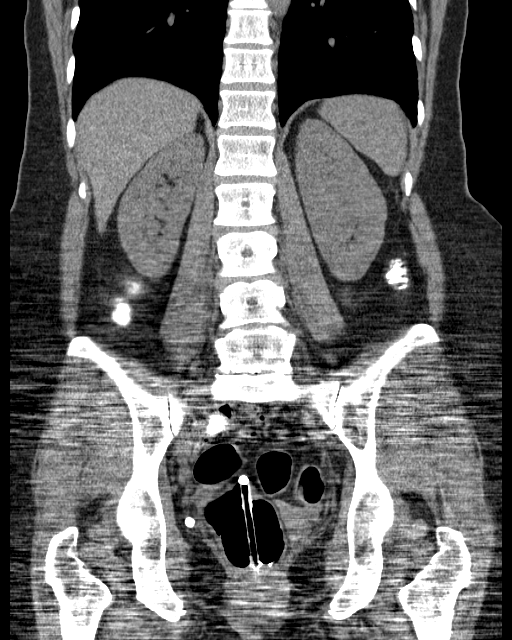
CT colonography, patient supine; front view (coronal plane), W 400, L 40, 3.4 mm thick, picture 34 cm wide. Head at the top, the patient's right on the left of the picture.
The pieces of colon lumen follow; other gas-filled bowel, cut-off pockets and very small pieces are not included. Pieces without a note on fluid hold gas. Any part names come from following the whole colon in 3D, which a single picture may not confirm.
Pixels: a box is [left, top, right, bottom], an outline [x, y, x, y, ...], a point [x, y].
Colon lumen: 5 pieces.
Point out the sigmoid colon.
Near the midline, [258, 454, 289, 492], 2.0 cm wide; on the patient's left, [304, 469, 321, 500], 1.1 cm wide.
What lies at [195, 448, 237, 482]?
Rectosigmoid region, 2.1 cm wide.
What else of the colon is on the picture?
Rectum, near the midline, outline [236, 487, 238, 487, 239, 498, 237, 499, 242, 512, 247, 546, 247, 563, 245, 565, 236, 565, 229, 559, 232, 557, 227, 555, 223, 534, 217, 532, 207, 514, 209, 507, 214, 502, 232, 493], 2.1 cm wide, gas-filled; some tagged residue lies along the wall.
Rectum, near the midline, [253, 501, 282, 561], 1.5 cm wide, gas-filled; some tagged residue lies along the wall.